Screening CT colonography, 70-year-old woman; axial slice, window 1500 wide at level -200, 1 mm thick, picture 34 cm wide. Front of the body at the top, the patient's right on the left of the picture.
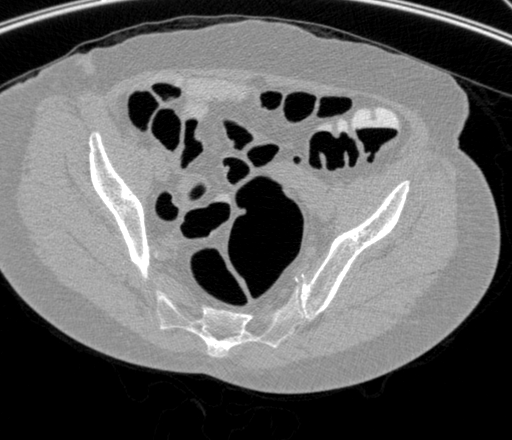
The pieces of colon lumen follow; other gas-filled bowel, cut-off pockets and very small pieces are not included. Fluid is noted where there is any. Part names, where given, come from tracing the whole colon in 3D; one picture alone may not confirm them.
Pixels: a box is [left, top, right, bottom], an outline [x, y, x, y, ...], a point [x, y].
The fluid lies against the anterior wall of the bowel, so the patient is prone (face down).
Level: about 8 cm below the top of the iliac crests. Colon lumen: 4 pieces.
| Part | Side | Place | Width | Content |
| --- | --- | --- | --- | --- |
| rectum near the sigmoid colon | - | outline [207, 249, 213, 249, 218, 253, 226, 270, 244, 295, 245, 302, 235, 304, 223, 300, 210, 293, 196, 279, 192, 268, 192, 258, 195, 254] | 2.1 cm | gas |
| sigmoid colon near the rectum | near the midline | [229, 177, 302, 297] | 4.5 cm | gas |
| sigmoid colon | on the patient's left | outline [318, 126, 329, 127, 329, 131, 327, 132, 335, 139, 338, 139, 342, 134, 345, 134, 351, 139, 357, 152, 352, 165, 350, 165, 350, 156, 346, 149, 342, 153, 343, 164, 341, 166, 328, 168, 327, 157, 320, 150, 317, 151, 320, 166, 317, 167, 310, 163, 311, 140] | 1.4 cm | about 5% fluid, tagged bright, near 210 HU, up to 5 mm deep, fluid at [315, 126, 329, 133] |
| sigmoid colon | on the patient's left | outline [374, 107, 385, 107, 392, 111, 396, 116, 398, 128, 393, 136, 379, 144, 372, 154, 371, 161, 369, 161, 368, 158, 372, 153, 370, 150, 365, 150, 365, 145, 354, 128, 354, 114, 357, 110, 373, 109] | 2.4 cm | fluid fills about 60%, contrast-tagged, about 320 HU, up to 16 mm deep, fluid at [354, 107, 398, 130] |
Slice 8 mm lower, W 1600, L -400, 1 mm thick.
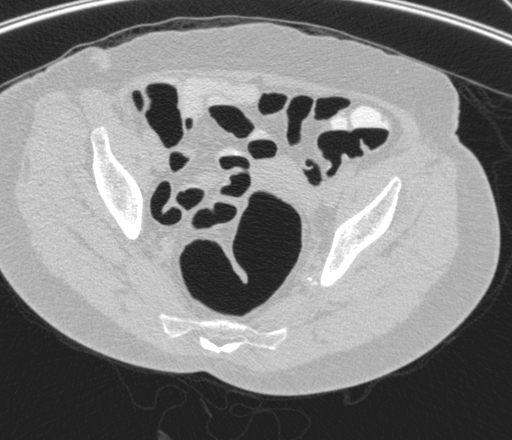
The open lumen of the colon shows in 2 places.
| Part | Side | Place | Width | Content |
| --- | --- | --- | --- | --- |
| stretch from the rectum to the sigmoid colon | near the midline | outline [256, 193, 273, 196, 298, 215, 299, 251, 283, 280, 265, 300, 242, 314, 214, 309, 192, 295, 183, 276, 181, 256, 195, 241, 214, 243, 246, 285, 248, 274, 237, 260, 233, 246, 243, 214] | 4.3 cm | gas |
| sigmoid colon | on the patient's left | outline [359, 106, 372, 107, 380, 112, 388, 127, 386, 136, 372, 148, 360, 137, 358, 147, 361, 154, 350, 156, 343, 151, 335, 171, 329, 175, 328, 171, 333, 163, 325, 157, 318, 140, 327, 132, 325, 129, 332, 120, 349, 115] | 2.2 cm | fluid fills about 40%, tagged bright, near 300 HU, up to 18 mm deep, fluid at [325, 106, 388, 131] |
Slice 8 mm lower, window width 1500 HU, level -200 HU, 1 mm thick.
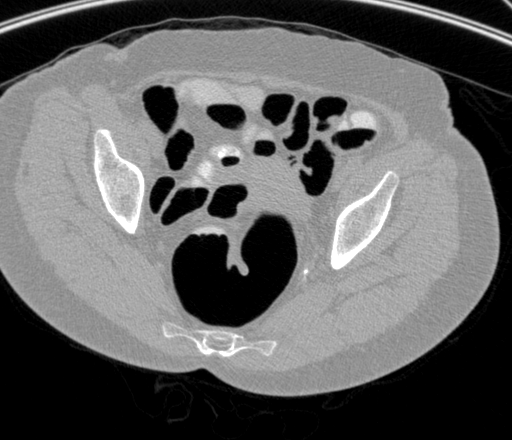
2 separate pieces of colon lumen.
| Part | Side | Place | Width | Content |
| --- | --- | --- | --- | --- |
| rectum near the sigmoid colon | - | [173, 216, 296, 325] | 3.8 cm | under 5% fluid, tagged bright, near 260 HU, up to 6 mm deep, fluid at [200, 228, 218, 236] |
| sigmoid colon | on the patient's left | [333, 111, 376, 148] | 1.9 cm | about 55% fluid, contrast-tagged, about 300 HU, up to 14 mm deep, fluid at [337, 111, 376, 131] |